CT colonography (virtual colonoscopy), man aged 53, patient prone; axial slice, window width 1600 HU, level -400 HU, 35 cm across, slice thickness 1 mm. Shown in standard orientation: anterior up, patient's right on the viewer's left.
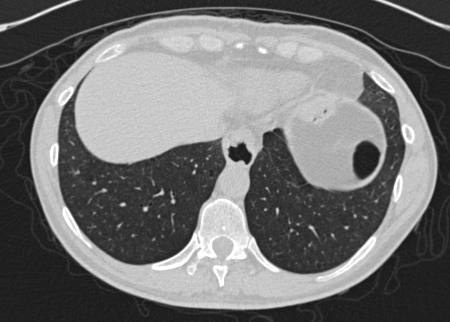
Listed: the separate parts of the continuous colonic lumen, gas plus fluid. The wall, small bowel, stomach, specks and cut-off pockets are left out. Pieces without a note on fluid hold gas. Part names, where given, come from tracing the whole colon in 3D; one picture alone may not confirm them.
Pixels: a box is [left, top, right, bottom], an outline [x, y, x, y, ...], a point [x, y].
Height: about 22 cm above the top of the iliac crests. Colon lumen: one piece.
| Part | Side | Place | Width |
| --- | --- | --- | --- |
| splenic flexure | on the patient's left | [354, 142, 379, 178] | 1.9 cm |